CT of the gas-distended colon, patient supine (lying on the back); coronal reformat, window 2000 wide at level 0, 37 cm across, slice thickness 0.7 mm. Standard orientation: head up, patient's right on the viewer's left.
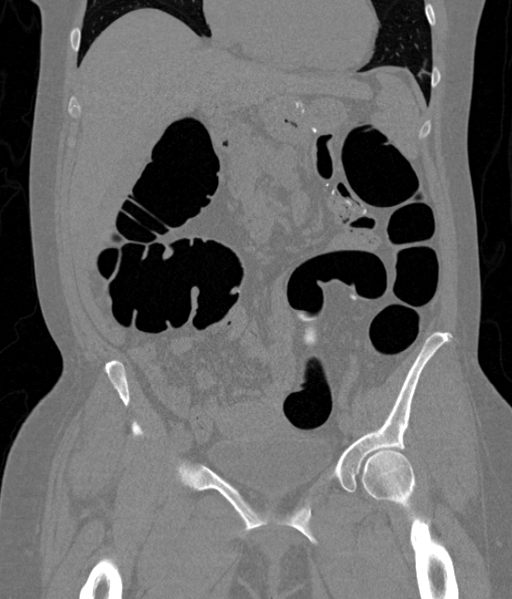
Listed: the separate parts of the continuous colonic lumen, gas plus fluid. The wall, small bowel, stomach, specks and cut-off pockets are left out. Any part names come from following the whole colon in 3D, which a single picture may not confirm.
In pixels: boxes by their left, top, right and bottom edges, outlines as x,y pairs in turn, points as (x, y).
10 separate pieces of colon lumen.
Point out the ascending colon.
On the patient's right, outline (126,200,156,219,167,230,161,234,154,229,150,229,149,232,155,237,149,241,129,239,124,236,120,233,116,224,119,213,124,214,138,224,140,223,122,207), 1.3 cm wide, gas only; on the patient's right, outline (184,118,199,122,209,136,218,161,217,185,212,194,205,195,209,202,195,215,178,226,170,226,129,196,135,197,133,188,153,161,155,145,171,124), 4.8 cm wide, no fluid.
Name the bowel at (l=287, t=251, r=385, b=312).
Sigmoid colon, 2.5 cm wide, gas only.
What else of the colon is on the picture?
Upper cecum or lowest ascending colon, on the patient's right, (l=98, t=248, r=117, b=278), 1.3 cm wide, no fluid.
Cecum near the ascending colon, on the patient's right, (l=110, t=238, r=242, b=332), 4.3 cm wide, gas only.
Sigmoid colon, on the patient's left, outline (310,361,317,362,320,366,328,386,331,406,327,418,319,425,299,427,293,424,285,414,284,403,291,393,305,389,303,384,307,381,306,374,310,367,309,364,311,368,315,367,314,363), 2.8 cm wide, gas only.
Descending colon running into the splenic flexure, on the patient's left, (l=342, t=125, r=417, b=206), 4.3 cm wide, no fluid.
Sigmoid-descending junction, on the patient's left, (l=370, t=304, r=418, b=353), 3.1 cm wide, gas only.
Descending colon, on the patient's left, (l=388, t=203, r=433, b=243), 2.7 cm wide, gas only.
Descending colon, on the patient's left, (l=393, t=247, r=437, b=306), 3.0 cm wide, filled with gas.